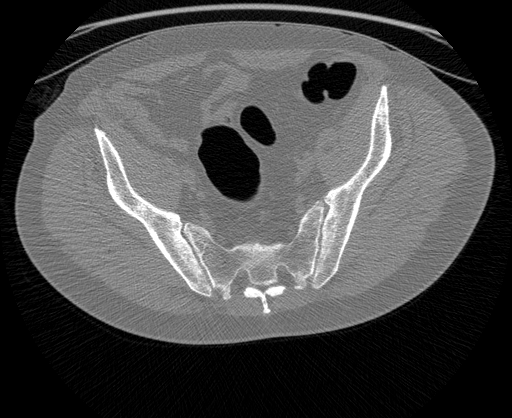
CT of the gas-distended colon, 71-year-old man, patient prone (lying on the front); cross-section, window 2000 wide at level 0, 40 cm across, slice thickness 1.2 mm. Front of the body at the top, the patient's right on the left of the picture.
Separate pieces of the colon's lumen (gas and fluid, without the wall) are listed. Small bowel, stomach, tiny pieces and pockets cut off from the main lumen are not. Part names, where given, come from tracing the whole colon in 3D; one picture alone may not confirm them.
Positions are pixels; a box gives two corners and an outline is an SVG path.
The slice lies about 9 cm below the iliac crests. Colon lumen: 3 pieces.
Sigmoid colon near the rectum, near the midline, at x1=198 y1=126 x2=259 y2=199: 3.9 cm wide, filled with gas. Sigmoid colon, near the midline, at outline M252 106L260 110L267 119L274 134L272 143L264 144L260 142L243 128L241 124L242 112L245 108Z: 1.8 cm wide, gas only. Sigmoid colon, on the patient's left, at x1=302 y1=63 x2=355 y2=102: 2.1 cm wide, gas only.